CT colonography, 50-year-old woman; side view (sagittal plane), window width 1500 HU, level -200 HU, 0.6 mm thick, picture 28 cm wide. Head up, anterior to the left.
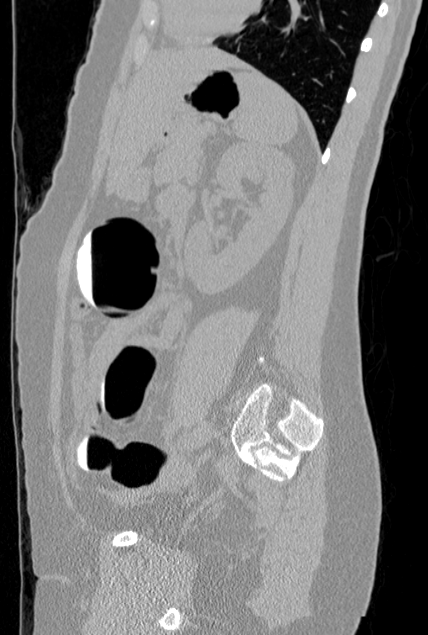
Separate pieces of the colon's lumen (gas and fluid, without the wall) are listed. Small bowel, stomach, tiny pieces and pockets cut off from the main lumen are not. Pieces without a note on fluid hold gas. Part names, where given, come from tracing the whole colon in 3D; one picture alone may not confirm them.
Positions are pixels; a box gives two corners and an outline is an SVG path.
Position: prone, as the fluid layers on the anterior side.
The plane lies 5 cm left of the midline. Colon lumen: 3 pieces.
1. Transverse colon: x1=77 y1=218 x2=158 y2=308; 4.7 cm wide; about 15% fluid, contrast-tagged, about 910 HU, up to 13 mm deep, fluid at x1=77 y1=231 x2=96 y2=306.
2. Sigmoid colon: outline M86 436L88 439L97 436L110 441L117 450H123L130 443L148 444L159 450L164 460L148 484L145 482L139 486H127L113 479L111 461L101 469L82 468L78 463L77 449Z; 2.6 cm wide; fluid fills about 10%, tagged (720 HU), up to 8 mm deep, fluid at x1=77 y1=436 x2=89 y2=470.
3. Sigmoid colon: x1=101 y1=346 x2=155 y2=418; 2.8 cm wide; a little fluid, tagged bright, near 510 HU, up to 3 mm deep, fluid at x1=101 y1=379 x2=105 y2=402.